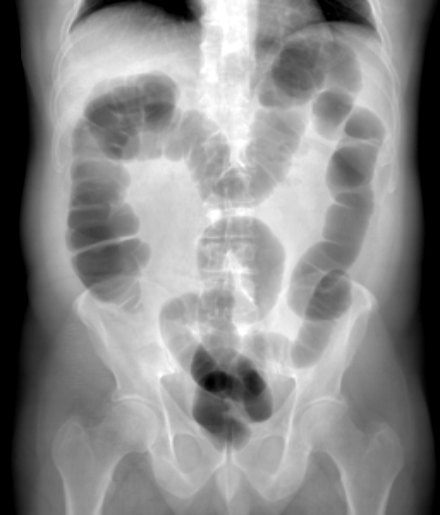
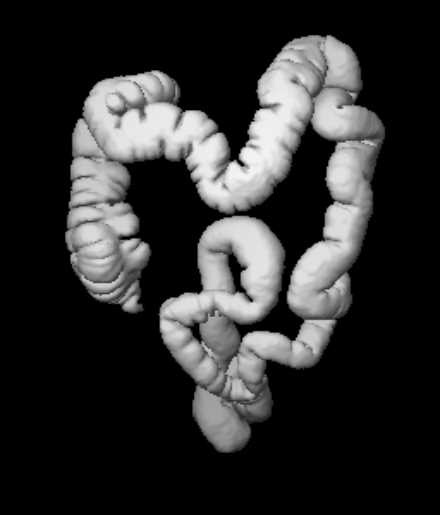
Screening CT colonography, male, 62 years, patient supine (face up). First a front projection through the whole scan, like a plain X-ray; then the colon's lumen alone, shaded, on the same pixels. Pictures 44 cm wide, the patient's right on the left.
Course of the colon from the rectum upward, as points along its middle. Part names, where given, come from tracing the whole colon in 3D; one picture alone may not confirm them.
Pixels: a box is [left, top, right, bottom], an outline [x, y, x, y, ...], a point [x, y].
Rectum: [238, 442] -> [216, 417] -> [229, 396] -> [246, 402].
Upper rectum or lowest sigmoid colon: [246, 402] -> [254, 394] -> [233, 372].
Sigmoid colon: [233, 372] -> [204, 367] -> [224, 343] -> [216, 314] -> [216, 276] -> [215, 240] -> [248, 237] -> [265, 268] -> [261, 306] -> [224, 303] -> [186, 308] -> [174, 332] -> [197, 362] -> [219, 385] -> [253, 386] -> [252, 361] -> [271, 344] -> [302, 356] -> [317, 327] -> [332, 292] -> [337, 288].
Sigmoid-descending junction: [337, 288] -> [322, 306] -> [307, 282] -> [322, 267].
Descending colon: [322, 267] -> [345, 242] -> [356, 204] -> [348, 171] -> [362, 156] -> [369, 128] -> [346, 128] -> [329, 112] -> [335, 95] -> [332, 66].
Splenic flexure: [332, 66] -> [302, 58] -> [299, 76].
Transverse colon: [299, 76] -> [283, 84] -> [289, 113] -> [271, 146] -> [255, 182] -> [223, 192] -> [208, 156] -> [180, 138] -> [142, 138] -> [119, 142].
Hepatic flexure: [119, 142] -> [106, 111] -> [140, 96] -> [153, 97].
Ascending colon: [153, 97] -> [145, 110] -> [109, 123] -> [99, 158] -> [97, 194] -> [92, 214].
Upper cecum or lowest ascending colon: [92, 214] -> [101, 239].
Cecum: [101, 239] -> [109, 268] -> [109, 273].
Centerline length 219 cm. It holds 2,680 mL of gas and 90 mL of fluid. Most fluid lies in the ascending colon (50 mL). Widest in the cecum, 4.7 cm. The splenic flexure is 21 cm and the hepatic flexure 17 cm above the iliac crests. The sigmoid colon loops up to 4 cm above the iliac crests.